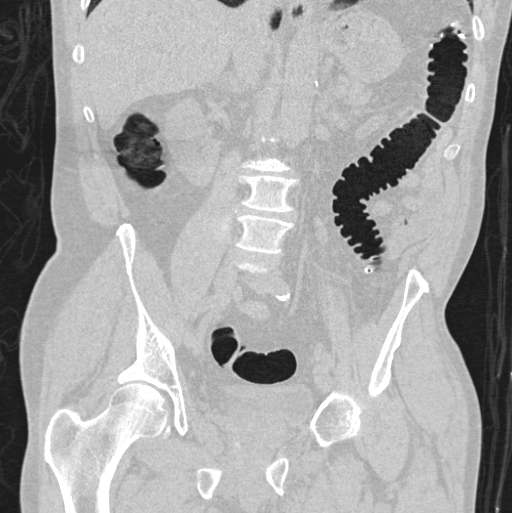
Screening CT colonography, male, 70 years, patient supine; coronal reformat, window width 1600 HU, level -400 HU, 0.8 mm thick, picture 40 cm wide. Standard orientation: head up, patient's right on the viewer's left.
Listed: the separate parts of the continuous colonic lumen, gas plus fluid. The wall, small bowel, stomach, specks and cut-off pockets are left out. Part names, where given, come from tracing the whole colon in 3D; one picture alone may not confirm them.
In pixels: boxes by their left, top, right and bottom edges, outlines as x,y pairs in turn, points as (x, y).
5 separate pieces of colon lumen.
1. Ascending colon near the right colic (hepatic) flexure, on the patient's right: outline (134,115,142,116,156,129,151,137,159,143,157,146,160,147,160,151,157,152,156,158,161,163,157,168,164,173,164,177,152,186,141,184,118,161,118,156,123,157,125,154,117,150,115,138,124,131,128,119); 2.6 cm wide; almost all gas.
2. Sigmoid colon, near the midline: (l=212, t=328, r=236, b=365); 1.7 cm wide; filled with gas.
3. Sigmoid colon, near the midline: (l=233, t=350, r=295, b=383); 2.3 cm wide; gas-filled, no fluid.
4. Descending colon near the sigmoid colon, on the patient's left: outline (418,115,438,125,424,151,396,184,386,182,378,193,358,200,365,219,374,222,371,229,378,231,373,238,381,239,381,251,364,258,355,251,362,243,350,245,352,236,343,236,344,225,335,222,340,214,333,210,338,198,333,188,345,180,346,168,358,168,363,157,372,163,373,149,385,146,382,139,389,141,396,129,418,122); 2.6 cm wide; gas only.
5. Descending colon near the splenic flexure, on the patient's left: (l=426, t=29, r=466, b=121); 2.5 cm wide; gas, with bright residue at its wall.